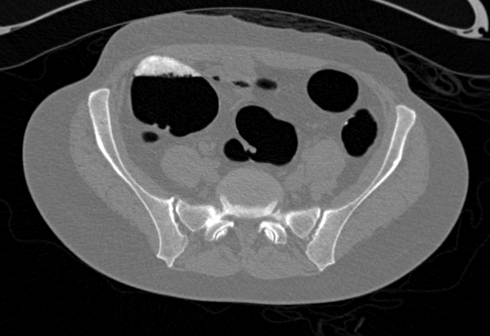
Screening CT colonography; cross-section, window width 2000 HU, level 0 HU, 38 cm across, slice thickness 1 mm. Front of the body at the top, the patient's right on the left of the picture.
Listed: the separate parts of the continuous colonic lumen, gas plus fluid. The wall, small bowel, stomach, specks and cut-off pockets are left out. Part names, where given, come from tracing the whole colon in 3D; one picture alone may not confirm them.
Pixels: a box is [left, top, right, bottom], an outline [x, y, x, y, ...], a point [x, y].
Patient prone: fluid settles along the anterior wall.
Level: about 4 cm below the iliac crests. The open lumen of the colon shows in 5 places.
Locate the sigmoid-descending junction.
On the patient's left, [342, 110, 376, 155], 2.4 cm wide, gas-filled, no fluid.
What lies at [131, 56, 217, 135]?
Cecum, 5.1 cm wide, about 20% fluid, tagged (600 HU), up to 17 mm deep, fluid at [134, 56, 203, 77].
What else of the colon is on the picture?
Cecum near the ascending colon, on the patient's right, [145, 133, 156, 140], 0.6 cm wide, filled with gas.
Sigmoid colon, near the midline, [225, 106, 296, 164], 3.2 cm wide, no fluid.
Sigmoid colon, on the patient's left, [308, 70, 357, 111], 3.1 cm wide, filled with gas.
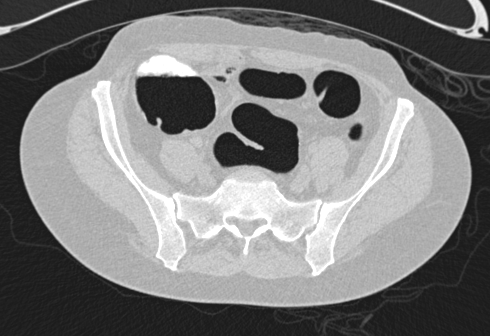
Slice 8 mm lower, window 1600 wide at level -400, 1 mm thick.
5 separate pieces of colon lumen.
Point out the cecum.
On the patient's right, [136, 56, 214, 133], 4.6 cm wide, fluid fills about 20%, tagged (560 HU), up to 18 mm deep, fluid at [137, 56, 200, 78].
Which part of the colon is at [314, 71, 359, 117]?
Sigmoid colon, 2.7 cm wide, no fluid.
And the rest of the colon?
Sigmoid colon near the rectum, near the midline, [214, 103, 297, 171], 2.8 cm wide, no fluid.
Sigmoid colon, near the midline, [240, 69, 305, 98], 2.0 cm wide, no fluid.
Sigmoid-descending junction, on the patient's left, [349, 125, 360, 138], 0.7 cm wide, filled with gas.
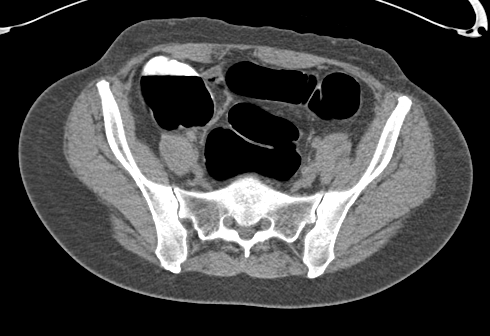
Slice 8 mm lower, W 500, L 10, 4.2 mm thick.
5 separate pieces of colon lumen.
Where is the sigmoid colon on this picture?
Sigmoid colon near the rectum, across the midline, outline [217, 129, 231, 131, 246, 143, 263, 149, 293, 151, 298, 155, 299, 163, 289, 176, 283, 178, 258, 169, 236, 171, 224, 177, 215, 176, 208, 168, 206, 146, 209, 135], 3.2 cm wide, filled with gas; near the midline, [227, 63, 314, 102], 2.4 cm wide, filled with gas; near the midline, outline [239, 104, 251, 105, 268, 115, 288, 122, 296, 129, 296, 138, 291, 138, 286, 145, 283, 145, 263, 142, 246, 136, 235, 128, 229, 120, 231, 109], 2.3 cm wide, filled with gas; on the patient's left, [309, 74, 358, 117], 2.6 cm wide, gas only.
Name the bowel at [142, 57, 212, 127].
Cecum, 4.4 cm wide, 25% of it is fluid, tagged bright, near 530 HU, up to 16 mm deep, fluid at [142, 57, 199, 77].